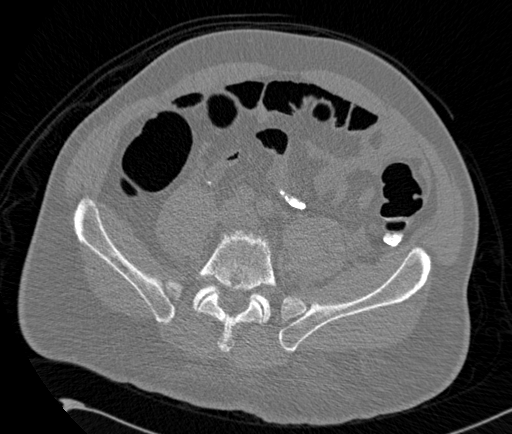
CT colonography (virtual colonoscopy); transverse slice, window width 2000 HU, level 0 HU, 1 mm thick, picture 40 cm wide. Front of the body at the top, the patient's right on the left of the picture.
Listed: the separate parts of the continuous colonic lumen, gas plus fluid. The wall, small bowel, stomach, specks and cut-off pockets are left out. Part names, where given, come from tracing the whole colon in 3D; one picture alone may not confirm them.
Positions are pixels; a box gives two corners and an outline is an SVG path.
The fluid lies against the posterior wall of the bowel, so the patient is supine (face up).
The slice lies about 3 cm below the iliac crests. 6 separate pieces of colon lumen.
Ascending colon, on the patient's right, at x1=122 y1=112 x2=191 y2=191: 4.3 cm wide, filled with gas. Ascending colon, on the patient's right, at x1=122 y1=180 x2=134 y2=194: 0.6 cm wide, filled with gas. Cecum, near the midline, at x1=208 y1=95 x2=236 y2=126: 2.0 cm wide, no fluid. Transverse colon, on the patient's left, at x1=314 y1=104 x2=329 y2=119: 1.1 cm wide, gas only. Junction of the sigmoid and descending colon, on the patient's left, at x1=381 y1=163 x2=421 y2=220: 2.3 cm wide, under 5% fluid, contrast-tagged, about 260 HU, up to 4 mm deep, fluid at x1=389 y1=216 x2=400 y2=220. Junction of the sigmoid and descending colon, on the patient's left, at x1=387 y1=222 x2=404 y2=245: 1.1 cm wide, 60% of it is fluid, contrast-tagged, about 1500 HU, up to 12 mm deep, fluid at x1=387 y1=230 x2=401 y2=245.